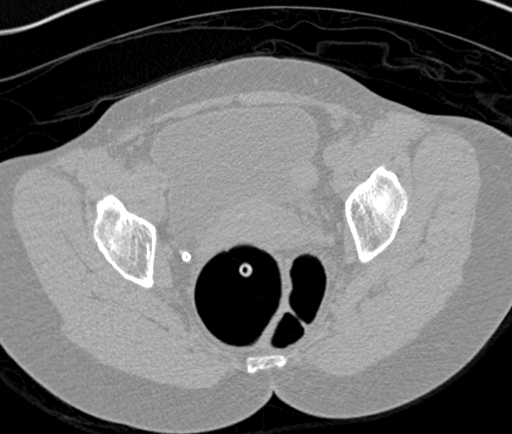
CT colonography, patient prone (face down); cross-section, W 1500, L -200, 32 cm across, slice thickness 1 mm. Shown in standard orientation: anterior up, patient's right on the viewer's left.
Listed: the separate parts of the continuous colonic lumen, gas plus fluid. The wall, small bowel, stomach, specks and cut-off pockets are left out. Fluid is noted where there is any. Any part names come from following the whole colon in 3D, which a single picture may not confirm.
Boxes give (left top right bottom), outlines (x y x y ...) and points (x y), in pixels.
Level: about 11 cm below the iliac crests. Colon lumen: 3 pieces.
1. Rectum, near the midline: (195 246 280 345); 5.1 cm wide.
2. Rectosigmoid region, near the midline: outline (286 313 297 319 303 329 302 334 296 340 288 343 285 346 275 346 272 343 272 340 279 323); 1.5 cm wide.
3. Rectosigmoid region: (290 255 325 322); 2.1 cm wide.